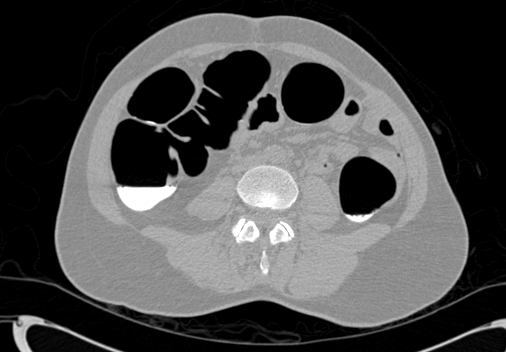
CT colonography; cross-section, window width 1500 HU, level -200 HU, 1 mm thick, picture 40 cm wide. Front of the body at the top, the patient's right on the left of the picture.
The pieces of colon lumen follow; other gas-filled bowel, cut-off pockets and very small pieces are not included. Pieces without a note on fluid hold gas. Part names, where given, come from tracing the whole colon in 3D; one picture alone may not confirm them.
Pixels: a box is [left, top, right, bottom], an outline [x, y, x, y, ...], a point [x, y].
Patient supine (face up): fluid settles along the posterior wall.
Level: about 1 cm above the iliac crests. 4 separate pieces of colon lumen.
1. Ascending colon near the cecum, on the patient's right: outline [242, 51, 261, 55, 269, 65, 269, 74, 246, 102, 227, 145, 214, 148, 204, 144, 205, 165, 199, 173, 190, 175, 178, 151, 169, 144, 168, 157, 175, 160, 177, 171, 166, 174, 167, 197, 142, 211, 126, 206, 119, 195, 111, 157, 118, 125, 131, 119, 155, 127, 157, 133, 165, 129, 181, 142, 190, 141, 189, 135, 180, 135, 168, 125, 191, 110, 209, 125, 208, 118, 195, 107, 206, 109, 198, 99, 203, 89, 222, 96, 205, 84, 203, 75, 215, 61]; 4.4 cm wide; fluid fills about 10%, contrast-tagged, about 860 HU, up to 22 mm deep, fluid at [119, 184, 168, 211].
2. Transverse colon, on the patient's right: [128, 68, 193, 122]; 3.6 cm wide.
3. Transverse colon, on the patient's left: [282, 63, 343, 122]; 4.5 cm wide.
4. Descending colon, on the patient's left: [340, 157, 395, 221]; 3.9 cm wide; 5% of it is fluid, tagged bright, near 740 HU, up to 9 mm deep, fluid at [345, 211, 372, 221].